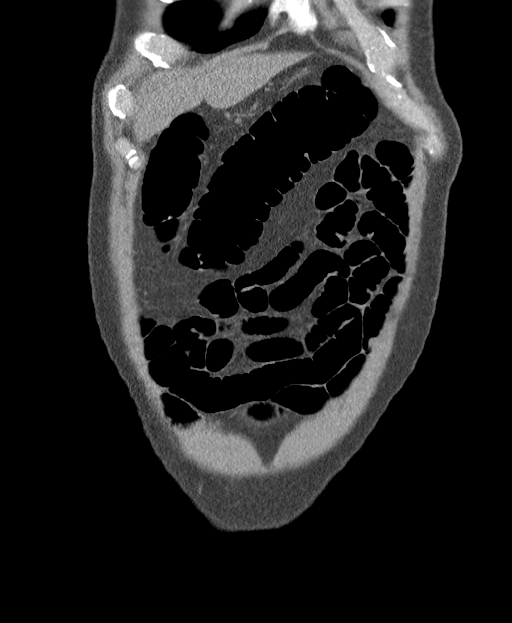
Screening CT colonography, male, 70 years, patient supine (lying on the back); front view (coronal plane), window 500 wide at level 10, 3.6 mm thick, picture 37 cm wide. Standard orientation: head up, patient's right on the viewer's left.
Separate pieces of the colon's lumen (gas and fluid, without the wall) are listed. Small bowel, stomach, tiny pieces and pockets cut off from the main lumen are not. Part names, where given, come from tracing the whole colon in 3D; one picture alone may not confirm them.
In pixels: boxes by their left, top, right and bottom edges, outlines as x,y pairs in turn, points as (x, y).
Colon lumen: 6 pieces.
1. Transverse colon running into the right colic (hepatic) flexure, on the patient's right: outline (187,115,196,116,206,133,204,136,188,133,202,146,201,151,189,151,199,164,195,184,186,186,190,191,186,206,178,214,167,212,165,216,145,211,143,191,153,151,162,134,175,127,172,124,176,119); 3.3 cm wide; filled with gas.
2. Cecum, on the patient's right: (l=147, t=327, r=173, b=357); 1.5 cm wide; filled with gas.
3. Cecum, on the patient's right: (l=151, t=346, r=187, b=384); 2.1 cm wide; no fluid.
4. Transverse colon, on the patient's right: (l=158, t=221, r=174, b=236); 0.9 cm wide; gas only.
5. Transverse colon, on the patient's right: (l=183, t=250, r=198, b=267); 0.7 cm wide; no fluid.
6. Transverse colon, across the midline: outline (334,67,349,71,366,90,374,114,370,118,362,110,364,129,353,134,346,126,349,140,330,147,323,158,313,162,303,151,307,168,298,169,297,180,287,174,292,184,284,192,273,186,279,200,264,200,265,219,252,219,261,224,258,235,245,231,256,240,246,248,234,243,241,259,203,267,204,252,189,244,189,234,194,221,203,220,195,213,207,208,200,203,226,163,225,154,231,147,238,150,245,135,255,142,251,128,266,113,277,124,273,109,289,95,299,100,301,89,319,87,326,102,329,93,337,96,324,85); 3.9 cm wide; gas-filled, no fluid.